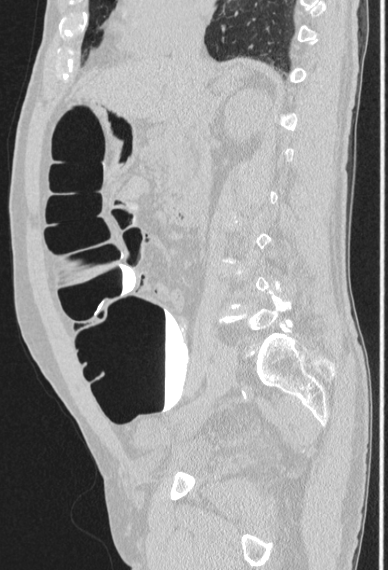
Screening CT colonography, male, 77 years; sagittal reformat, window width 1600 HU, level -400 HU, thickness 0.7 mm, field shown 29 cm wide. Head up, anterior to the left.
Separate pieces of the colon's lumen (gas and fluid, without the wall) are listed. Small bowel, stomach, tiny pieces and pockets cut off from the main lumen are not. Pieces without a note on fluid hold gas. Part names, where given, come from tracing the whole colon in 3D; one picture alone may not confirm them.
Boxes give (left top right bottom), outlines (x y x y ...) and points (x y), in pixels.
The fluid lies against the back wall of the bowel, so the patient is supine (face up).
The plane lies 3 cm right of the midline. 4 separate pieces of colon lumen.
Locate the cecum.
(76 296 188 422), 6.4 cm wide, 20% of it is fluid, contrast-tagged, about 1090 HU, up to 22 mm deep, fluid at (160 309 188 411).
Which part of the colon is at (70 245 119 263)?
Transverse colon, 1.2 cm wide.
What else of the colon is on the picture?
Transverse colon, (44 107 109 253), 3.8 cm wide.
Transverse colon, outline (120 264 129 267 134 274 135 281 131 290 123 295 103 297 93 314 86 319 74 319 66 313 58 293 60 289 87 282 118 268), 2.5 cm wide, about 15% fluid, contrast-tagged, about 2000 HU, up to 15 mm deep, fluid at (116 264 135 295).